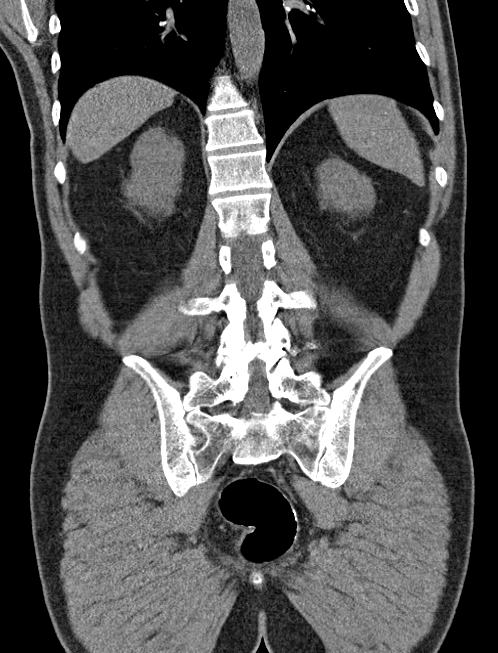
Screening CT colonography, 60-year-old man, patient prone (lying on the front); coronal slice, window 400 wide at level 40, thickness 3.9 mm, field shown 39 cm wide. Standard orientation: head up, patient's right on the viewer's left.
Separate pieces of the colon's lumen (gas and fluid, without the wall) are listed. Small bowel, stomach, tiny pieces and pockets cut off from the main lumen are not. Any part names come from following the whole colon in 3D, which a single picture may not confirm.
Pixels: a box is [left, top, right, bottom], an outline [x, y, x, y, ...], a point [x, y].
Colon lumen: one piece.
| Part | Side | Place | Width | Content |
| --- | --- | --- | --- | --- |
| rectum | near the midline | [221, 479, 294, 559] | 3.5 cm | gas, with bright residue at its wall |